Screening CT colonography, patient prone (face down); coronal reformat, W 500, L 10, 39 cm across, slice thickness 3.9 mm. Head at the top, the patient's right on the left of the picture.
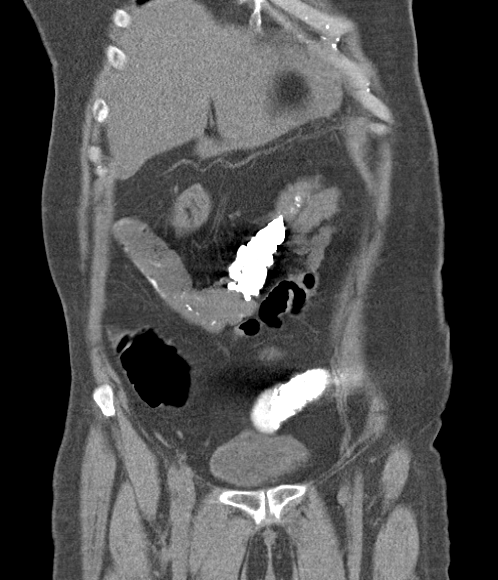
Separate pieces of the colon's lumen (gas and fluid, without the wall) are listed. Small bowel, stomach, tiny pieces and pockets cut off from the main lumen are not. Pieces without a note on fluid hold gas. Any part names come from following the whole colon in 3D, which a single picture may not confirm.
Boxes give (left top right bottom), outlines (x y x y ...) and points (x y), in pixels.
The open lumen of the colon shows in 4 places.
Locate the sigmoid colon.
Near the midline, outline (313 372 316 372 318 377 323 377 316 392 283 418 275 428 264 431 254 423 253 409 266 390 285 384 298 375), 2.5 cm wide, filled with fluid, contrast-tagged, about 1240 HU.
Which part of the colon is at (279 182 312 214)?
Transverse colon, 1.6 cm wide, filled with fluid, not tagged, about 70 HU.
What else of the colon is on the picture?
Cecum, on the patient's right, (122 336 185 405), 3.8 cm wide.
Transverse colon, on the patient's right, outline (279 216 283 239 271 253 272 262 265 266 258 292 248 299 242 298 249 311 220 322 204 323 185 317 160 295 124 247 127 226 144 225 179 258 191 292 200 297 217 290 233 293 228 288 235 281 230 268 240 247), 2.8 cm wide, fluid-filled, almost no gas, tagged (510 HU).